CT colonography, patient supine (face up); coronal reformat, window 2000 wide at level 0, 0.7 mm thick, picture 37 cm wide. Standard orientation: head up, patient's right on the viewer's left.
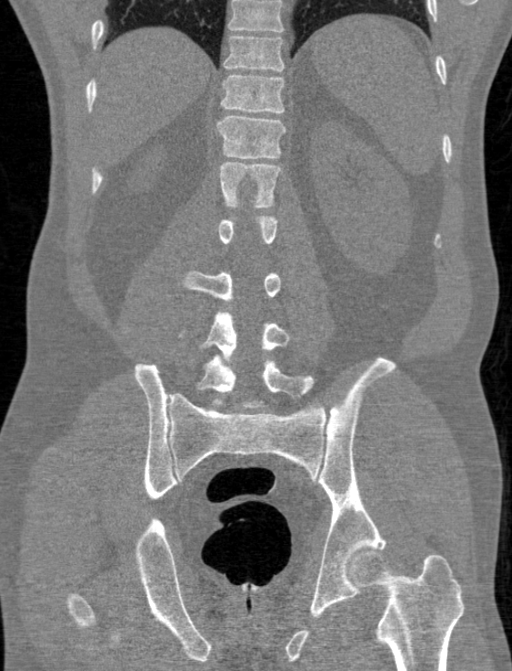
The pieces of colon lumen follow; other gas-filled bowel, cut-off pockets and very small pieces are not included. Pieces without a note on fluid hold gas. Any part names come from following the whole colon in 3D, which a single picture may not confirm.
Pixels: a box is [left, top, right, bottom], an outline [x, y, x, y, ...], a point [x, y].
Colon lumen: 2 pieces.
1. Rectum, near the midline: [202, 501, 290, 585]; 5.0 cm wide; gas, with bright residue at its wall.
2. Upper rectum or lowest sigmoid colon, near the midline: [207, 468, 273, 501]; 1.9 cm wide.